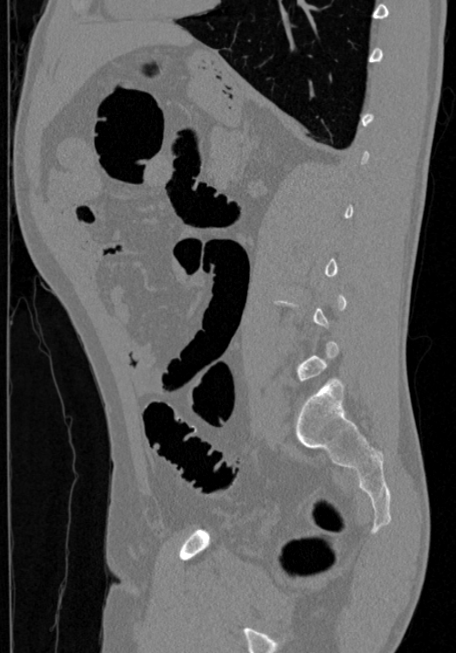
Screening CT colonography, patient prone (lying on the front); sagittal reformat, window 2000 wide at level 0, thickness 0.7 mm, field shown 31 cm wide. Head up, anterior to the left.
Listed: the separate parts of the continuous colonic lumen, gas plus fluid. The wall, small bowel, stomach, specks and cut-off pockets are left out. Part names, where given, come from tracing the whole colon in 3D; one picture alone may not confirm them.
Pixels: a box is [left, top, right, bottom], an outline [x, y, x, y, ...], a point [x, y].
The plane lies 3 cm left of the midline. The open lumen of the colon shows in 5 places.
| Part | Place | Width | Content |
| --- | --- | --- | --- |
| transverse colon | [95, 88, 163, 183] | 3.9 cm | gas only |
| sigmoid colon | outline [152, 403, 165, 404, 171, 408, 176, 422, 184, 422, 192, 428, 182, 438, 184, 442, 198, 438, 210, 446, 206, 452, 208, 456, 215, 451, 221, 453, 212, 471, 217, 472, 224, 462, 234, 475, 228, 485, 204, 492, 202, 486, 194, 486, 195, 479, 187, 480, 182, 476, 182, 466, 178, 468, 176, 462, 159, 454, 161, 445, 157, 441, 150, 445, 143, 415] | 2.1 cm | gas-filled, no fluid |
| descending colon | outline [183, 130, 192, 132, 199, 158, 199, 171, 191, 177, 194, 182, 190, 189, 196, 191, 200, 183, 205, 184, 206, 187, 214, 188, 214, 198, 222, 194, 228, 205, 235, 202, 239, 213, 232, 223, 225, 226, 195, 226, 185, 223, 177, 213, 166, 186, 176, 170, 174, 160, 179, 156, 173, 149, 176, 140, 183, 136, 178, 132] | 2.5 cm | gas only |
| rectum | [281, 538, 333, 574] | 2.4 cm | filled with gas |
| rectum near the sigmoid colon | [313, 503, 341, 530] | 1.4 cm | gas only |